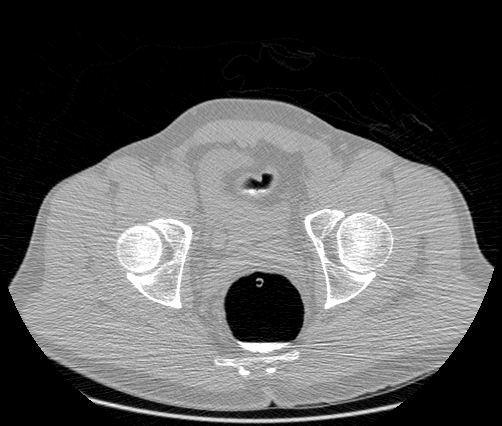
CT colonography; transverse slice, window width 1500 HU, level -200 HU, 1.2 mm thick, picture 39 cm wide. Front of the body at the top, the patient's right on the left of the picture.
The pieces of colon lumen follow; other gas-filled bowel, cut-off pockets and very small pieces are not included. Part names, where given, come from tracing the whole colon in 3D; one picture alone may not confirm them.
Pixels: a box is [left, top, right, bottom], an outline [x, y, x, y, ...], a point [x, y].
Position: supine, as the fluid layers on the posterior side.
The slice lies about 13 cm below the top of the iliac crests. The open lumen of the colon shows in 3 places.
| Part | Side | Place | Width | Content |
| --- | --- | --- | --- | --- |
| rectum | near the midline | [225, 272, 303, 351] | 5.8 cm | fluid fills about 10%, contrast-tagged, about 800 HU, up to 9 mm deep, fluid at [238, 340, 290, 351] |
| sigmoid colon | near the midline | [244, 190, 266, 195] | 0.4 cm | about 80% fluid, tagged (350 HU), up to 5 mm deep, fluid at [244, 190, 262, 195] |
| sigmoid colon | near the midline | [251, 175, 269, 186] | 0.5 cm | filled with gas |
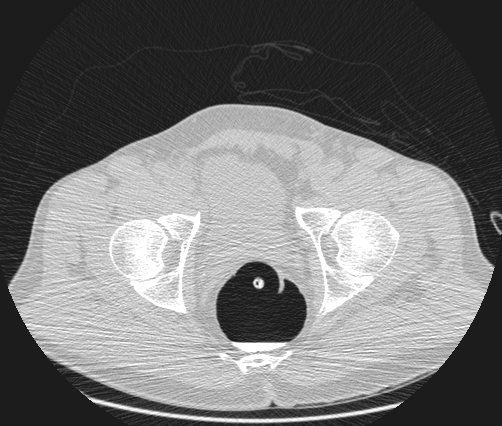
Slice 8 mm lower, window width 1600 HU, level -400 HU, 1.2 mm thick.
The open lumen of the colon shows in one place.
| Part | Side | Place | Width | Content |
| --- | --- | --- | --- | --- |
| rectum | near the midline | [217, 262, 305, 351] | 5.1 cm | about 5% fluid, tagged bright, near 840 HU, up to 9 mm deep, fluid at [232, 341, 287, 351] |
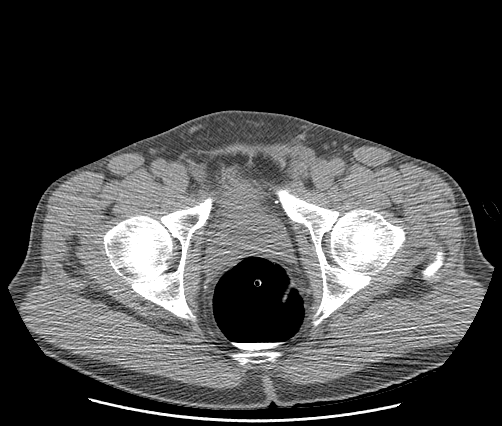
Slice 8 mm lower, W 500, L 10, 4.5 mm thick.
Colon lumen: one piece.
| Part | Side | Place | Width | Content |
| --- | --- | --- | --- | --- |
| rectum | near the midline | [214, 258, 302, 349] | 5.2 cm | fluid fills about 5%, tagged (900 HU), up to 8 mm deep, fluid at [232, 340, 278, 349] |